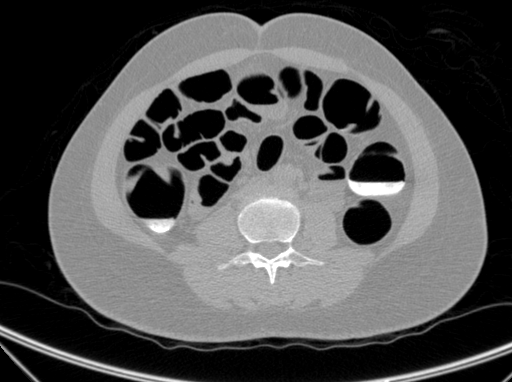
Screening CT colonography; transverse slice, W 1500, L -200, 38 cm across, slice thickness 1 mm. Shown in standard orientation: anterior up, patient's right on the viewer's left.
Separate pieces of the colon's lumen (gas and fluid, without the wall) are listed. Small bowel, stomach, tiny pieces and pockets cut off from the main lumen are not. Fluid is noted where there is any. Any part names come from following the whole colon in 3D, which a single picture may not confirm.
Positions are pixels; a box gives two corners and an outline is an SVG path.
Position: supine, as the fluid layers on the back side.
The slice lies about 4 cm above the top of the iliac crests. 4 separate pieces of colon lumen.
Ascending colon, on the patient's right, at x1=128 y1=169 x2=183 y2=232: 3.3 cm wide, 20% of it is fluid, tagged bright, near 390 HU, up to 13 mm deep, fluid at x1=140 y1=216 x2=175 y2=232. Transverse colon, on the patient's left, at x1=323 y1=79 x2=378 y2=131: 3.0 cm wide. Descending colon, on the patient's left, at x1=344 y1=201 x2=390 y2=243: 2.7 cm wide. Transverse colon, on the patient's left, at x1=349 y1=143 x2=403 y2=195: 3.1 cm wide, about 35% fluid, tagged bright, near 630 HU, up to 15 mm deep, fluid at x1=349 y1=176 x2=403 y2=195.